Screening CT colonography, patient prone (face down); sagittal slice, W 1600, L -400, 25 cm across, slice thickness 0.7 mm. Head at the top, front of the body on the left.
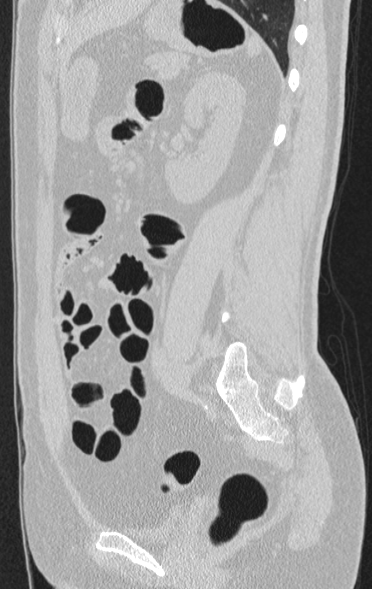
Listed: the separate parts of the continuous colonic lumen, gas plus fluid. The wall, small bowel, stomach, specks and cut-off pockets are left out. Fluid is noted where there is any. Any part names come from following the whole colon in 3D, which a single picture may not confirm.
In pixels: boxes by their left, top, right and bottom edges, outlines as x,y pairs in turn, points as (x, y).
The plane lies 4 cm left of the midline. The open lumen of the colon shows in 3 places.
Transverse colon at (l=65, t=195, r=104, b=233): 2.1 cm wide. Sigmoid colon at (l=165, t=452, r=199, b=483): 1.7 cm wide. Rectum at outline (237,475,246,475,255,479,264,490,266,504,260,515,244,519,229,539,215,542,210,531,215,520,221,515,219,502,222,487,228,479): 2.9 cm wide.